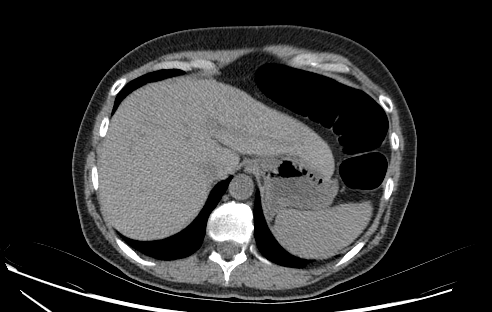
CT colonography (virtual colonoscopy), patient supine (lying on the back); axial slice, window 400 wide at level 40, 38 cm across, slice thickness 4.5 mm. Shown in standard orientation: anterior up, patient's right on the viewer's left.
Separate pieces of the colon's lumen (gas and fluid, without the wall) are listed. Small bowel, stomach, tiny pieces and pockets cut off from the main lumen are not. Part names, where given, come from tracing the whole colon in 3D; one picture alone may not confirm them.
Pixels: a box is [left, top, right, bottom], an outline [x, y, x, y, ...], a point [x, y].
Height: about 17 cm above the top of the iliac crests. 2 separate pieces of colon lumen.
1. Splenic flexure running into the transverse colon, on the patient's left: outline [271, 67, 316, 75, 363, 93, 386, 118, 382, 139, 370, 148, 347, 151, 351, 145, 343, 144, 340, 139, 344, 134, 334, 129, 342, 109, 327, 125, 312, 118, 309, 112, 304, 114, 279, 102, 258, 81, 260, 71]; 3.5 cm wide; gas, with bright residue at its wall.
2. Descending colon near the splenic flexure, on the patient's left: [340, 154, 386, 187]; 2.5 cm wide; gas-filled, no fluid.